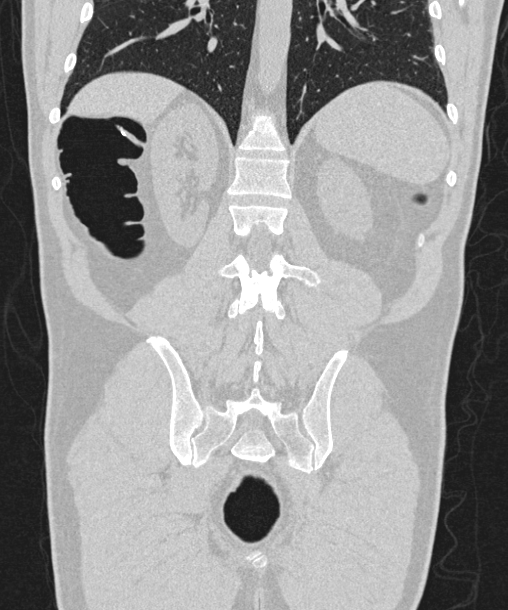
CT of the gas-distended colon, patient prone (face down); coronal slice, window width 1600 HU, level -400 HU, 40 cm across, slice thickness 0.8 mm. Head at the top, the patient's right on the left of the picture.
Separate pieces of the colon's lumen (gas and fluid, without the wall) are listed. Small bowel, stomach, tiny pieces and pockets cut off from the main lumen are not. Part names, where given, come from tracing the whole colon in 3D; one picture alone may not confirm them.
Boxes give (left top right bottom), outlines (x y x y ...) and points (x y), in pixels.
The open lumen of the colon shows in 2 places.
1. Right colic (hepatic) flexure running into the ascending colon, on the patient's right: (58 117 145 257); 4.4 cm wide; gas-filled, no fluid.
2. Rectum, near the midline: (224 477 278 540); 3.9 cm wide; gas-filled, no fluid.